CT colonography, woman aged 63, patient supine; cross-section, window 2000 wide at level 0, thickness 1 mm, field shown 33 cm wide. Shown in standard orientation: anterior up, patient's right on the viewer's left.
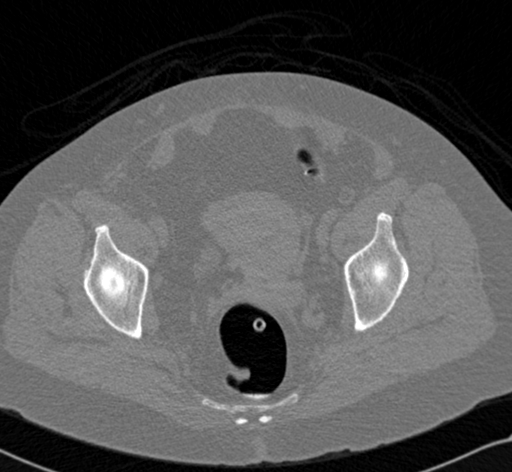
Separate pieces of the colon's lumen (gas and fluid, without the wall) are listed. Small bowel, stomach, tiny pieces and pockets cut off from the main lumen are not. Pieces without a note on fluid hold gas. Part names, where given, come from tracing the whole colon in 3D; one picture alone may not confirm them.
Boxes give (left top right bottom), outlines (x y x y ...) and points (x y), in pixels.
Height: about 11 cm below the top of the iliac crests. Colon lumen: one piece.
1. Rectum near the sigmoid colon, near the midline: (220 305 285 392); 3.7 cm wide; gas, with bright residue at its wall.